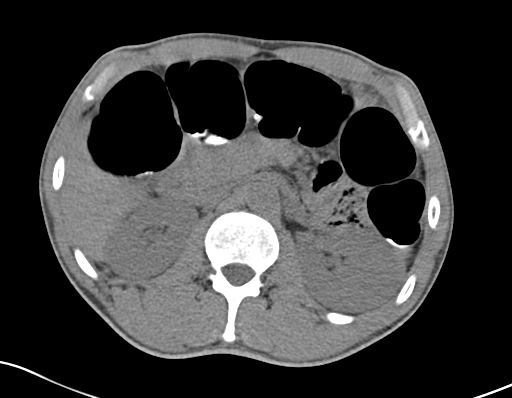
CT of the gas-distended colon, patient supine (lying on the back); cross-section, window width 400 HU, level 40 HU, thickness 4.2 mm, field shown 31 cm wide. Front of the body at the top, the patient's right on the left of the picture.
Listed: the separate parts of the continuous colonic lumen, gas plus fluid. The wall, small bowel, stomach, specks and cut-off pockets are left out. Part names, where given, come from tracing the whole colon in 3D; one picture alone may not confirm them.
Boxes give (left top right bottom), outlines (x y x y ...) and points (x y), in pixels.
The slice lies about 11 cm above the top of the iliac crests. The open lumen of the colon shows in 6 places.
1. Ascending colon near the right colic (hepatic) flexure, on the patient's right: (92 73 180 171); 3.9 cm wide; filled with gas.
2. Transverse colon running into the right colic (hepatic) flexure, on the patient's right: (168 65 186 98); 0.8 cm wide; no fluid.
3. Transverse colon near the right colic (hepatic) flexure, near the midline: (179 62 244 136); 3.3 cm wide; no fluid.
4. Transverse colon, on the patient's left: (247 61 344 144); 3.7 cm wide; no fluid.
5. Transverse colon, on the patient's left: (341 108 414 183); 4.0 cm wide; gas-filled, no fluid.
6. Descending colon, on the patient's left: (369 181 423 242); 2.5 cm wide; gas only.